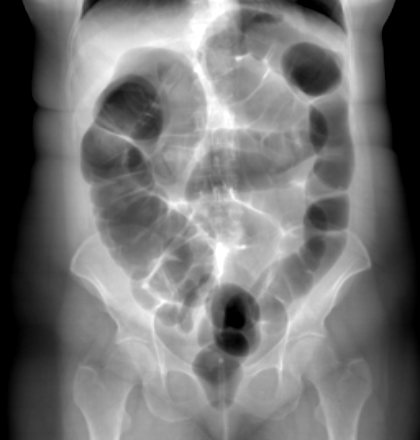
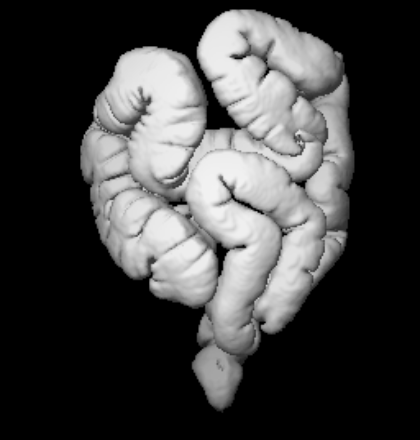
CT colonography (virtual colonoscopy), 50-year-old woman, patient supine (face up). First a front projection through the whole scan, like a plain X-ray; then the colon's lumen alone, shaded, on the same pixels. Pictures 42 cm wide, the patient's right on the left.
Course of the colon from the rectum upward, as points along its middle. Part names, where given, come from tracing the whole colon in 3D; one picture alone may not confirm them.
In pixels: boxes by their left, top, right and bottom edges, outlines as x,y pairs in turn, points as (x, y).
Rectum: (216, 402), (218, 367), (217, 337), (217, 319).
Upper rectum or lowest sigmoid colon: (217, 319), (227, 298), (242, 314).
Sigmoid colon: (242, 314), (241, 340), (230, 326), (237, 289), (258, 258), (247, 227), (210, 210), (213, 174), (249, 179), (280, 199), (307, 222), (297, 258), (283, 295), (261, 308), (280, 279).
Junction of the sigmoid and descending colon: (280, 279), (314, 263), (323, 241), (324, 222).
Descending colon: (324, 222), (332, 211), (325, 180), (337, 156), (329, 122), (328, 98), (307, 74), (313, 72), (324, 75), (303, 58).
Splenic flexure: (303, 58), (268, 38), (234, 29).
Transverse colon: (234, 29), (219, 60), (245, 89), (275, 111), (309, 126), (294, 150), (258, 159), (217, 162), (183, 178), (156, 169), (166, 134), (180, 98), (153, 76), (128, 100), (127, 111).
Hepatic flexure: (127, 111), (133, 113), (111, 135).
Ascending colon: (111, 135), (103, 153), (123, 175), (128, 215), (132, 222).
Upper cecum or lowest ascending colon: (132, 222), (158, 233).
Cecum: (158, 233), (185, 252), (186, 262).
Length along the centre, lowest rectum to cecum: 212 cm. It holds 3,720 mL of gas and 140 mL of fluid. Most fluid lies in the transverse colon (70 mL). The lumen is widest in the cecum (5.4 cm). Above the iliac crests, the splenic flexure rises 18 cm and the hepatic flexure 10 cm. A sigmoid loop reaches 5 cm above the iliac crests.